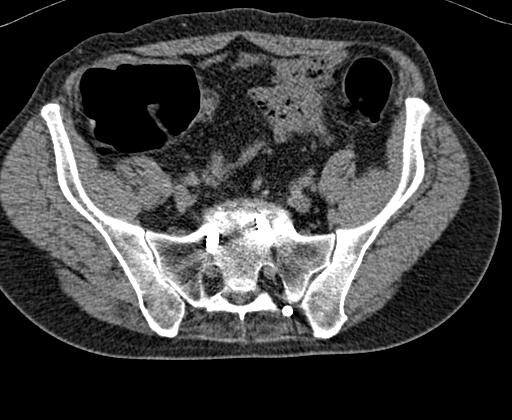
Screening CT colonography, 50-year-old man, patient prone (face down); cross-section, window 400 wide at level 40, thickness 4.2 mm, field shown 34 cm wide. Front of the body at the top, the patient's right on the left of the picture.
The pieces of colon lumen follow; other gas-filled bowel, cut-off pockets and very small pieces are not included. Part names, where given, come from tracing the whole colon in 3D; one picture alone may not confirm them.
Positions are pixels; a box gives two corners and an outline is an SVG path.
Level: about 7 cm below the iliac crests. Colon lumen: 2 pieces.
1. Cecum near the ascending colon, on the patient's right: x1=83 y1=66 x2=198 y2=150; 3.6 cm wide; no fluid.
2. Sigmoid colon, on the patient's left: outline M363 59L377 62L389 76L387 92L375 120H372L371 116L363 110L368 100L367 96L362 92L350 96L347 90V78L350 72Z; 2.2 cm wide; filled with gas.